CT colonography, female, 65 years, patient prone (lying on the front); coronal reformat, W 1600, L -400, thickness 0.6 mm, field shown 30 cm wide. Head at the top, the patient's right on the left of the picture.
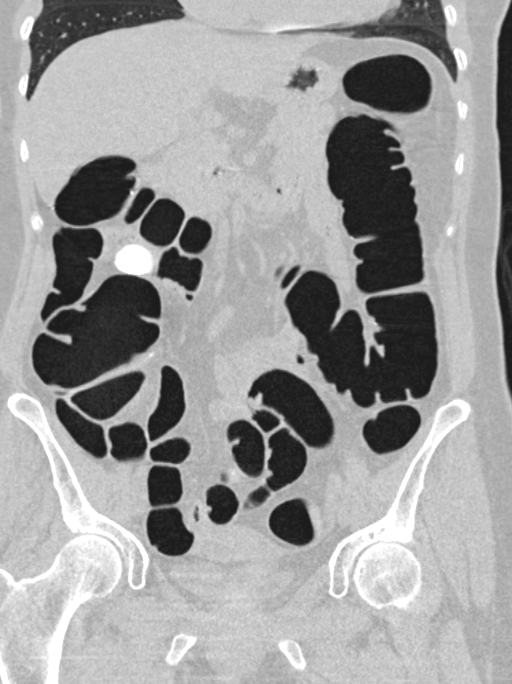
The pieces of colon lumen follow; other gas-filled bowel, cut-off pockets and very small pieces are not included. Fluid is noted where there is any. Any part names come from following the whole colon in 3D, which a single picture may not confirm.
Positions are pixels; a box gives two corners and an outline is an SVG path.
The open lumen of the colon shows in 12 places.
| Part | Side | Place | Width | Content |
| --- | --- | --- | --- | --- |
| ascending colon near the cecum | on the patient's right | outline M114 276L138 277L155 289L158 317L140 313L137 316L157 326L156 338L146 349L134 351L126 361L84 383L72 387L45 383L33 362L36 340L43 333L71 345L70 333L52 331L48 325L61 311L83 313L87 309L83 303Z | 3.7 cm | gas |
| hepatic flexure | on the patient's right | x1=55 y1=157 x2=134 y2=224 | 3.2 cm | gas |
| cecum | on the patient's right | outline M134 373H141L143 377L138 388L109 417H92L72 400V397L77 393Z | 1.9 cm | gas |
| ascending colon near the hepatic flexure | on the patient's right | x1=116 y1=244 x2=151 y2=273 | 1.7 cm | fluid-filled, almost no gas, contrast-tagged, about 1920 HU |
| transverse colon running into the hepatic flexure | on the patient's right | outline M145 188H148L152 191V200L143 209L139 216L136 217L132 222H127L126 217L128 215L129 210L132 207L137 195L140 191L144 190Z | 0.8 cm | gas |
| transverse colon near the hepatic flexure | on the patient's right | x1=141 y1=199 x2=183 y2=245 | 2.1 cm | gas |
| transverse colon | on the patient's right | x1=180 y1=218 x2=210 y2=252 | 1.5 cm | gas |
| sigmoid colon | near the midline | x1=270 y1=500 x2=312 y2=544 | 2.2 cm | gas |
| transverse colon | on the patient's left | outline M307 272L323 274L334 284L338 306L330 332L347 311L358 315L365 367L370 364L372 347L382 359L386 350L375 338L384 328L369 313L367 300L405 294L427 296L433 314L436 365L426 394L413 396L411 389L405 387V399L385 402L377 389L373 402L362 406L353 398L350 388L338 391L337 385L326 379L319 356L294 324L286 302L291 289Z | 3.0 cm | gas |
| transverse colon | on the patient's left | x1=327 y1=115 x2=422 y2=291 | 3.9 cm | gas |
| left colic (splenic) flexure | on the patient's left | x1=343 y1=55 x2=429 y2=111 | 3.2 cm | gas |
| sigmoid-descending junction | on the patient's left | x1=364 y1=405 x2=419 y2=452 | 2.2 cm | gas |